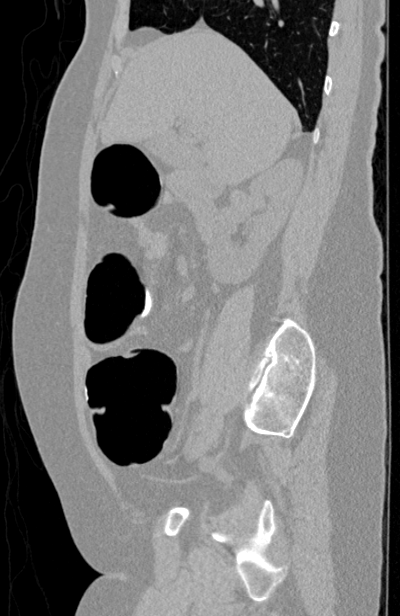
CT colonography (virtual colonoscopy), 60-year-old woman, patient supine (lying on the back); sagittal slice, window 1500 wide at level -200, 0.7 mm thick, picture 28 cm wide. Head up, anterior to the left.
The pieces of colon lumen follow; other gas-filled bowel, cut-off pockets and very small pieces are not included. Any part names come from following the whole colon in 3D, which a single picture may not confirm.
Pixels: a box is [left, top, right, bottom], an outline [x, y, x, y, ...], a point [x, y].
The plane lies 5 cm right of the midline. The open lumen of the colon shows in 3 places.
Colon at [85, 253, 149, 342]: 4.0 cm wide, a little fluid, tagged bright, near 1030 HU, up to 7 mm deep, fluid at [140, 291, 149, 315]. Colon at [86, 349, 175, 465]: 4.7 cm wide, filled with gas. Colon at [91, 144, 159, 216]: 4.2 cm wide, gas-filled, no fluid.